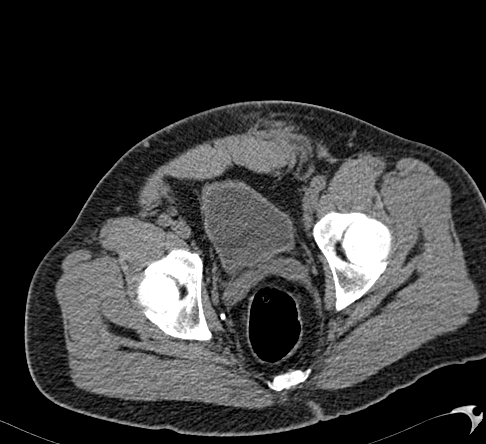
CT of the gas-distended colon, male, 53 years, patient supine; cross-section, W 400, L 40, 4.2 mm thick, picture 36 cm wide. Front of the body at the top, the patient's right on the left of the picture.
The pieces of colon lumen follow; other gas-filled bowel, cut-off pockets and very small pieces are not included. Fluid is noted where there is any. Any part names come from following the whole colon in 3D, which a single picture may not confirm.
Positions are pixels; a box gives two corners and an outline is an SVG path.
Level: about 11 cm below the iliac crests. One piece of colon lumen.
Rectum at x1=250 y1=290 x2=298 y2=360: 3.5 cm wide.